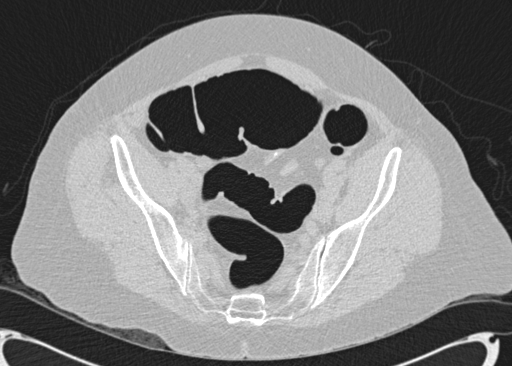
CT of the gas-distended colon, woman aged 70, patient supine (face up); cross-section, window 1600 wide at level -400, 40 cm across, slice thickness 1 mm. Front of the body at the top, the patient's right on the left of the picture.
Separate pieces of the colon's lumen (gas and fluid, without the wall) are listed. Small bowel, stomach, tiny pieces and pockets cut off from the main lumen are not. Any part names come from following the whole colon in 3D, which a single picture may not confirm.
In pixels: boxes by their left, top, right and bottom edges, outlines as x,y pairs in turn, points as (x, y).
Height: about 8 cm below the iliac crests. The open lumen of the colon shows in 4 places.
1. Colonic loop, across the midline: (l=146, t=69, r=321, b=158); 5.4 cm wide; filled with gas.
2. Colonic loop, across the midline: outline (221,163,229,163,248,175,264,179,267,187,273,190,273,197,269,200,271,205,277,201,281,203,283,197,296,187,309,186,314,193,310,210,297,228,280,232,259,222,247,209,226,197,223,190,212,198,204,198,205,174); 2.6 cm wide; no fluid.
3. Colonic loop, near the midline: outline (216,216,249,221,279,241,282,258,266,280,244,287,232,283,232,263,245,261,247,255,227,249,215,238,209,222); 2.8 cm wide; gas-filled, no fluid.
4. Colonic loop, on the patient's left: (l=324, t=105, r=366, b=145); 2.8 cm wide; no fluid.